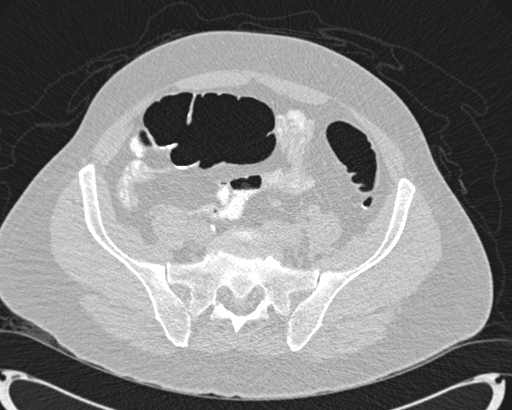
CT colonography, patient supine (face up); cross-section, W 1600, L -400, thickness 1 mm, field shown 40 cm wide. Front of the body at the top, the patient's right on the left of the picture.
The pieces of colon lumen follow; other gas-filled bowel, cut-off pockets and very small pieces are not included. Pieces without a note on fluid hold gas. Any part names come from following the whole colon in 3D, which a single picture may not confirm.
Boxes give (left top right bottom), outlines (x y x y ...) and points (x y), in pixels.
Height: about 6 cm below the iliac crests. The open lumen of the colon shows in 2 places.
1. Cecum, on the patient's right: (144 93 275 169); 5.0 cm wide; under 5% fluid, tagged bright, near 730 HU, up to 4 mm deep, fluid at (176 165 188 169).
2. Sigmoid colon near the descending colon, on the patient's left: outline (338 121 361 132 374 153 375 171 370 189 362 190 360 188 365 184 353 181 352 177 357 173 348 171 348 167 337 156 328 140 328 127); 2.6 cm wide.